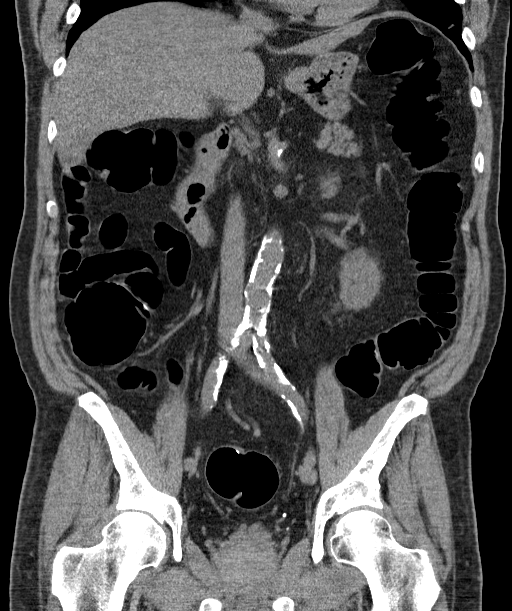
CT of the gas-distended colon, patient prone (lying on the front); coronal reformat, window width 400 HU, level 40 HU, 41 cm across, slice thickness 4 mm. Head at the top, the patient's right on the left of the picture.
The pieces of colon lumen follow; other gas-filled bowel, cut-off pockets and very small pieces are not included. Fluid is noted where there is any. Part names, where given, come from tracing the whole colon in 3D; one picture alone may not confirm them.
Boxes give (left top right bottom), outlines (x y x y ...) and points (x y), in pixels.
Colon lumen: 14 pieces.
| Part | Side | Place | Width | Content |
| --- | --- | --- | --- | --- |
| ascending colon near the cecum | on the patient's right | (67 284 144 362) | 5.0 cm | gas |
| transverse colon running into the hepatic flexure | on the patient's right | (93 130 175 190) | 3.5 cm | gas |
| cecum | on the patient's right | (121 369 139 385) | 1.2 cm | gas |
| ascending colon | on the patient's right | outline (140 275 150 277 154 280 154 282 159 288 157 303 153 306 144 304 137 298 134 291 126 288 127 284 131 280 137 278) | 1.9 cm | part gas, part fluid |
| upper rectum or lowest sigmoid colon | near the midline | (207 449 277 506) | 3.2 cm | gas |
| descending colon near the sigmoid colon | on the patient's left | outline (358 345 363 345 367 348 378 366 373 366 370 370 370 375 377 382 375 387 371 393 365 395 344 382 337 371 338 362 342 358 347 359 352 349) | 2.4 cm | gas |
| left colic (splenic) flexure | on the patient's left | (368 20 431 73) | 3.4 cm | gas |
| descending colon | on the patient's left | (379 319 439 367) | 3.0 cm | gas |
| descending colon near the left colic (splenic) flexure | on the patient's left | outline (429 62 437 69 432 79 436 89 428 91 423 100 426 104 437 104 438 108 431 114 433 122 445 126 436 140 440 156 419 165 412 157 414 151 407 150 396 140 394 131 397 125 390 120 388 113 408 79) | 3.1 cm | gas |
| descending colon | on the patient's left | (408 174 460 260) | 3.5 cm | gas |
| descending colon | on the patient's left | (419 275 452 292) | 1.4 cm | gas |
| descending colon | on the patient's left | (420 264 447 269) | 0.4 cm | gas |
| descending colon | on the patient's left | (420 296 454 310) | 1.1 cm | gas |
| descending colon | on the patient's left | (429 314 453 325) | 0.9 cm | gas |